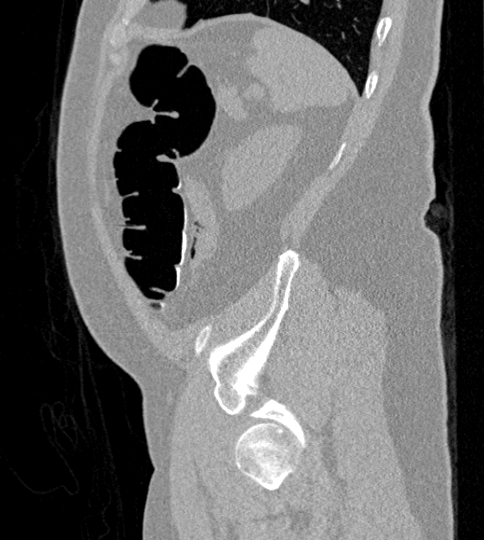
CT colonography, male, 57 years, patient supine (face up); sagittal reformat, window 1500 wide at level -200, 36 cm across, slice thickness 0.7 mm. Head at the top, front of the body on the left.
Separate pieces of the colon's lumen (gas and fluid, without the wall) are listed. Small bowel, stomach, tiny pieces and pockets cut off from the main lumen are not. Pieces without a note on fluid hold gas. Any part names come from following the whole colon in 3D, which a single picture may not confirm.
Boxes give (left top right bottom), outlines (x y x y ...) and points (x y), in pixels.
The plane lies 11 cm left of the midline. The open lumen of the colon shows in one place.
1. Loop of colon: outline (151 45 178 49 187 62 175 77 196 67 214 101 208 132 197 148 180 155 174 147 175 157 155 156 173 165 177 184 170 190 186 210 184 259 173 264 179 284 170 290 149 287 163 294 158 299 145 295 127 270 126 258 143 257 124 246 124 230 147 226 126 222 131 219 124 216 123 200 139 192 122 195 114 167 115 154 122 151 118 139 129 125 180 115 154 110 158 98 143 105 132 92 139 55); 3.4 cm wide; under 5% fluid, contrast-tagged, about 860 HU, up to 4 mm deep, fluid at (181 230 185 251) and (175 267 179 280).